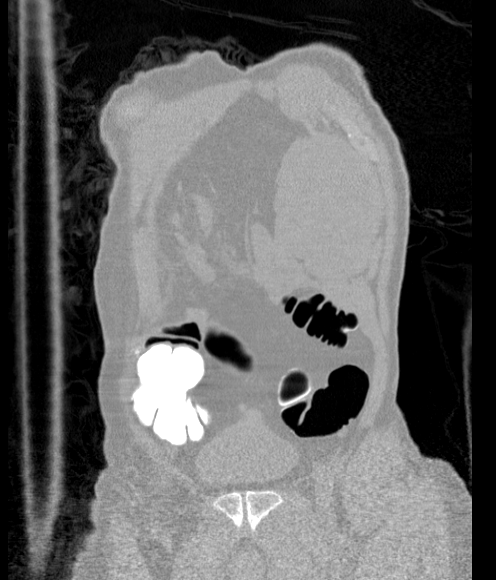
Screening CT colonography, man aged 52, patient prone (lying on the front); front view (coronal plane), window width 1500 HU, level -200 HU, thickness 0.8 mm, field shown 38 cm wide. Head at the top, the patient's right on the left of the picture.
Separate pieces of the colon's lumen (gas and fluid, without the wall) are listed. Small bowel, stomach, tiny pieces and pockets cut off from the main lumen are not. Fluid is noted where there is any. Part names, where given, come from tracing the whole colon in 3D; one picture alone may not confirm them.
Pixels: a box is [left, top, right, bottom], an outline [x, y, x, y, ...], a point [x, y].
5 separate pieces of colon lumen.
1. Cecum, on the patient's right: [131, 345, 210, 445]; 4.1 cm wide; fluid-filled, almost no gas, contrast-tagged, about 1210 HU.
2. Sigmoid colon, near the midline: outline [211, 335, 217, 337, 226, 336, 233, 339, 240, 353, 246, 359, 248, 359, 245, 366, 240, 366, 233, 360, 222, 358, 212, 353, 206, 346, 206, 340]; 1.7 cm wide.
3. Sigmoid colon, on the patient's left: [279, 366, 368, 436]; 3.0 cm wide; a trace of fluid.
4. Sigmoid colon, on the patient's left: [285, 297, 295, 312]; 0.6 cm wide.
5. Sigmoid colon, on the patient's left: outline [318, 294, 323, 298, 315, 308, 317, 311, 326, 303, 330, 303, 335, 309, 335, 315, 342, 311, 345, 316, 352, 314, 355, 318, 353, 326, 342, 325, 339, 327, 339, 331, 345, 335, 345, 342, 341, 346, 337, 343, 329, 344, 328, 338, 322, 340, 324, 335, 322, 333, 319, 336, 308, 333, 307, 329, 313, 317, 312, 314, 303, 326, 300, 327, 294, 322, 293, 315, 298, 305, 303, 302, 309, 303, 312, 297]; 1.9 cm wide.